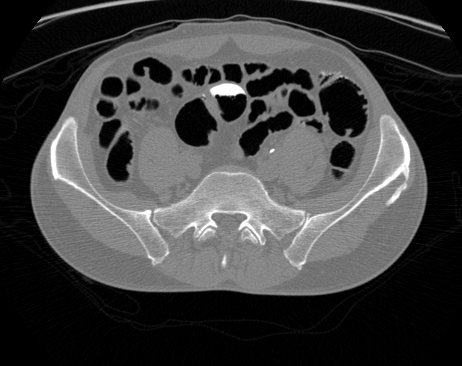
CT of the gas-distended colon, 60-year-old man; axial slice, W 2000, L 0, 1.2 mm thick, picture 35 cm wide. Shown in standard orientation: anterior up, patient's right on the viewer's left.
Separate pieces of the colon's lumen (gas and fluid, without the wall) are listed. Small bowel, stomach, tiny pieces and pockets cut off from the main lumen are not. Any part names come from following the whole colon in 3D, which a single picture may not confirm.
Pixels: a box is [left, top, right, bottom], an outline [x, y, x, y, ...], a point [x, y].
Position: prone (face down), as the fluid layers on the front side.
The slice lies about 3 cm below the top of the iliac crests. The open lumen of the colon shows in 4 places.
Loop of colon, on the patient's right, at [175, 99, 215, 145]: 2.6 cm wide, gas-filled, no fluid. Loop of colon, near the midline, at [214, 83, 245, 120]: 2.1 cm wide, fluid fills about 40%, contrast-tagged, about 1240 HU, up to 11 mm deep, fluid at [214, 83, 244, 97]. Loop of colon, on the patient's left, at [319, 78, 366, 136]: 2.6 cm wide, filled with gas. Loop of colon, on the patient's left, at [331, 142, 353, 167]: 1.5 cm wide, gas only.